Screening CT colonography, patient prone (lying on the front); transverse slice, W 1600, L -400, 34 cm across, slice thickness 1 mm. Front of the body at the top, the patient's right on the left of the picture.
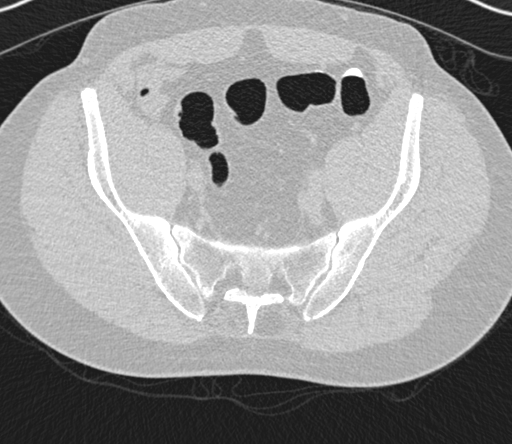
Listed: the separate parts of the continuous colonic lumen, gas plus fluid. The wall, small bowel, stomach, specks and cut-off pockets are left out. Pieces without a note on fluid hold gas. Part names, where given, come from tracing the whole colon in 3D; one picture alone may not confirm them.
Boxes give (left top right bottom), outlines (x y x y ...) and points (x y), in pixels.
The slice lies about 9 cm below the iliac crests. The open lumen of the colon shows in 5 places.
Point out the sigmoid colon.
On the patient's right, (179 92 217 147), 2.0 cm wide; near the midline, (210 153 227 182), 0.9 cm wide; near the midline, (226 79 265 123), 2.4 cm wide; on the patient's left, (277 73 334 110), 2.2 cm wide; on the patient's left, (341 69 368 114), 1.7 cm wide, fluid fills about 10%, tagged bright, near 1040 HU, up to 7 mm deep, fluid at (344 69 361 78).